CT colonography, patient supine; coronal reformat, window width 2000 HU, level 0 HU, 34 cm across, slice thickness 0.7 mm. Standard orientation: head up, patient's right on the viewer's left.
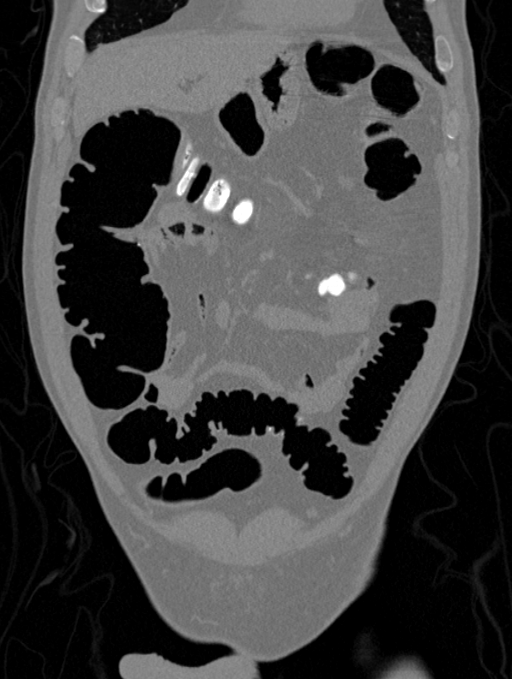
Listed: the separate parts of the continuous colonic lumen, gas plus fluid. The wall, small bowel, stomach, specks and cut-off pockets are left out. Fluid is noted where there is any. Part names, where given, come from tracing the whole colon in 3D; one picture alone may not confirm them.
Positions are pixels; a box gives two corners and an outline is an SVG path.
The open lumen of the colon shows in 11 places.
1. Stretch from the hepatic flexure to the cecum, on the patient's right: outline M140 109L179 131L167 183L151 184L156 195L138 223L98 227L142 251L147 273L140 284L159 286L167 304L165 348L159 366L148 372L118 364V371L142 376L143 388L121 408H102L85 391L71 345L81 335L95 349V340L106 335L86 332L87 317L78 325L66 319L70 309L62 307L58 292L66 283L58 272L66 266L56 257L74 244L62 243L56 226L70 211L61 197L65 181L75 180L73 166L96 170L80 153L86 133L99 123L108 127L110 117L137 115Z; 5.0 cm wide.
2. Sigmoid colon, across the midline: outline M242 389L254 401L262 393L295 405L296 427L324 430L329 436L324 445H334L345 457L342 475L352 481L348 491L334 498L307 487L308 461L293 468L292 454L283 452L285 430L276 432L273 424L262 434L254 426L247 434H234L211 418L206 424L215 441L183 462L177 456L169 463L156 458L155 438L147 441L149 456L142 463L126 462L108 442L114 424L149 406L165 411L166 422L174 419L179 440L182 428L190 432L185 415L196 416L203 393L217 398L221 391L228 397Z; 2.5 cm wide.
3. Sigmoid colon, on the patient's right: outline M227 449H240L257 461L259 475L248 486L235 491L225 486L206 497L176 500L164 499L161 494L155 497L147 491L156 477L161 478L160 486L163 489L173 473L180 476L184 486L189 473Z; 2.6 cm wide.
4. Transverse colon running into the hepatic flexure, on the patient's right: outline M191 159H198L203 166L210 169L207 183L214 180H225L229 185L230 191L227 200L218 211L206 209L202 197L189 201L187 192L178 194L177 185L185 170L182 163L184 160Z; 1.9 cm wide; fluid fills about 75%, contrast-tagged, about 920 HU, fluid at x1=177 y1=160 x2=201 y2=194 and x1=197 y1=180 x2=230 y2=209.
5. Transverse colon, near the midline: x1=233 y1=201 x2=252 y2=223; 1.1 cm wide; filled with fluid, tagged (1390 HU).
6. Transverse colon, on the patient's left: x1=306 y1=43 x2=373 y2=95; 2.3 cm wide.
7. Transverse colon, on the patient's left: x1=318 y1=273 x2=344 y2=295; 1.3 cm wide; filled with fluid, tagged bright, near 1060 HU.
8. Descending colon near the sigmoid colon, on the patient's left: outline M420 300L434 306L432 325L422 327L426 333L422 354L399 390L391 393L394 399L379 421L381 426L374 427L378 430L375 438L366 444L353 441L340 429V422L349 420L343 410L351 408L346 401L354 397L350 392L355 386L353 380L358 377L364 381L366 377L360 370L368 362L376 364L374 356H383L379 350L384 346L380 336L394 335L391 327L402 325L390 319L396 306Z; 2.5 cm wide.
9. Descending colon, on the patient's left: x1=365 y1=139 x2=420 y2=200; 2.8 cm wide.
10. Descending colon near the left colic (splenic) flexure, on the patient's left: x1=367 y1=124 x2=387 y2=134; 0.6 cm wide.
11. Left colic (splenic) flexure, on the patient's left: x1=372 y1=66 x2=418 y2=114; 2.6 cm wide.